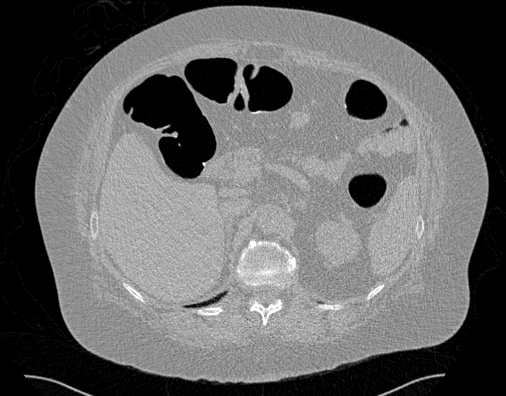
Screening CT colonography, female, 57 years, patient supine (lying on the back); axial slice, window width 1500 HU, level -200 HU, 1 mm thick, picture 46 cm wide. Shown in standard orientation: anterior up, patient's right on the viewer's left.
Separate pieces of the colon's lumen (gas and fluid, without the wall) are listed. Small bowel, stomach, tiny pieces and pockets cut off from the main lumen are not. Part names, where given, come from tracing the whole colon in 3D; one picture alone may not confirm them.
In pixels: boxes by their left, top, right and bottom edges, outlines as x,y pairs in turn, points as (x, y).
The slice lies about 13 cm above the top of the iliac crests. Colon lumen: 6 pieces.
| Part | Side | Place | Width | Content |
| --- | --- | --- | --- | --- |
| transverse colon | on the patient's right | outline (154,75,176,76,184,82,214,136,214,152,201,162,202,168,196,176,183,177,166,163,159,141,162,137,175,139,179,134,176,130,163,132,170,127,169,123,155,128,133,119,132,106,128,112,124,109,130,91) | 4.4 cm | no fluid |
| transverse colon | on the patient's right | (l=185, t=58, r=236, b=102) | 3.6 cm | gas only |
| transverse colon | near the midline | (l=234, t=94, r=243, b=109) | 0.9 cm | no fluid |
| transverse colon | near the midline | (l=243, t=65, r=291, b=110) | 3.6 cm | gas, with bright residue at its wall |
| transverse colon near the left colic (splenic) flexure | on the patient's left | (l=346, t=80, r=386, b=118) | 3.2 cm | gas only |
| descending colon near the left colic (splenic) flexure | on the patient's left | (l=349, t=175, r=385, b=206) | 2.7 cm | filled with gas |